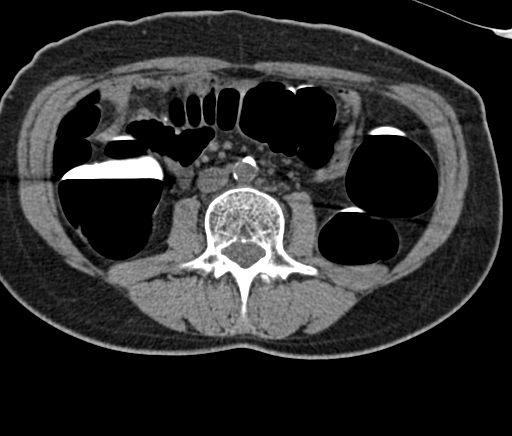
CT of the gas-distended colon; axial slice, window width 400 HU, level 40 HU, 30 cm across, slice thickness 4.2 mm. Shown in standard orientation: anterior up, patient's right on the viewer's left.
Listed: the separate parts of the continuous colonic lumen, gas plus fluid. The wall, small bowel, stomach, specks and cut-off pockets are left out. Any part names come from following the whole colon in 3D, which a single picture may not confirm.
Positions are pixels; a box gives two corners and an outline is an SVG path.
Position: prone (face down), as the fluid layers on the front side.
The slice lies about 4 cm above the iliac crests. Colon lumen: 9 pieces.
1. Ascending colon, on the patient's right: x1=60 y1=157 x2=160 y2=233; 3.7 cm wide; about 30% fluid, tagged bright, near 860 HU, up to 15 mm deep, fluid at x1=64 y1=157 x2=160 y2=181.
2. Ascending colon, on the patient's right: x1=93 y1=236 x2=134 y2=257; 1.3 cm wide; gas-filled, no fluid.
3. Ascending colon, on the patient's right: x1=109 y1=137 x2=138 y2=155; 1.0 cm wide; almost all gas.
4. Transverse colon, on the patient's right: x1=188 y1=100 x2=198 y2=121; 0.7 cm wide; filled with gas.
5. Transverse colon, near the midline: x1=204 y1=98 x2=213 y2=120; 0.6 cm wide; filled with gas.
6. Transverse colon, near the midline: x1=218 y1=90 x2=237 y2=128; 1.0 cm wide; gas-filled, no fluid.
7. Transverse colon, on the patient's left: x1=242 y1=85 x2=333 y2=161; 3.1 cm wide; gas only.
8. Descending colon, on the patient's left: x1=320 y1=213 x2=396 y2=262; 2.7 cm wide; gas-filled; some tagged residue lies along the wall.
9. Transverse colon, on the patient's left: x1=347 y1=128 x2=434 y2=215; 4.5 cm wide; 5% of it is fluid, tagged bright, near 800 HU, up to 6 mm deep, fluid at x1=371 y1=128 x2=403 y2=138.